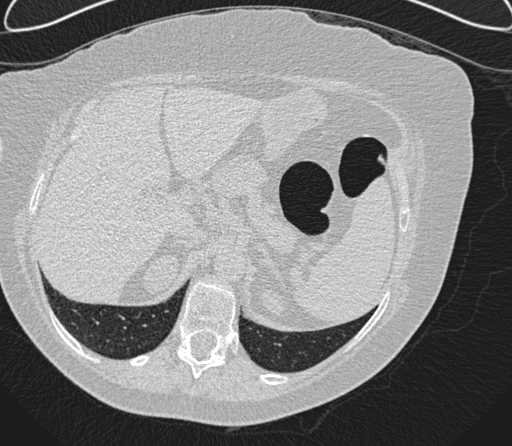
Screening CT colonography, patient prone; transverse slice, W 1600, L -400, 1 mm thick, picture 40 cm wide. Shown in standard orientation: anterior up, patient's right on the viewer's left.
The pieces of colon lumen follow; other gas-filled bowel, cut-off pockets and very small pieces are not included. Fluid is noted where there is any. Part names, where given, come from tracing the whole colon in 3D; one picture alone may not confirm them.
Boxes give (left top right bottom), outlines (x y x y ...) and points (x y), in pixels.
Level: about 14 cm above the top of the iliac crests. The open lumen of the colon shows in 2 places.
Loop of colon, on the patient's left, at (280 162 332 234): 3.9 cm wide. Loop of colon, on the patient's left, at (339 138 385 196): 2.9 cm wide.
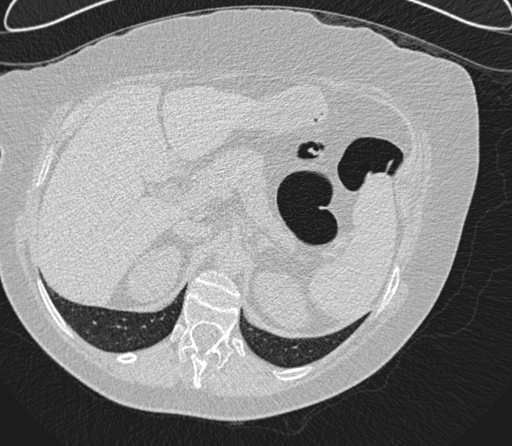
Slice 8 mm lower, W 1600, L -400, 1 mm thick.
The open lumen of the colon shows in 2 places.
Loop of colon, on the patient's left, at (277 171 336 243): 3.4 cm wide. Loop of colon, on the patient's left, at outline (360 138 387 141 399 149 402 158 393 173 388 173 394 161 391 158 386 163 384 171 368 170 360 185 351 190 340 179 338 165 349 145): 2.6 cm wide.
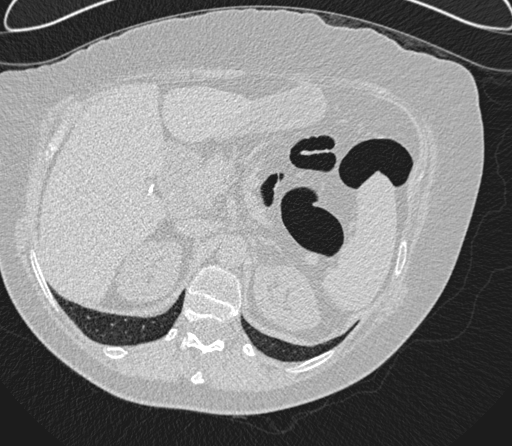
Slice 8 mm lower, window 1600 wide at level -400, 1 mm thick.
Colon lumen: 2 pieces.
Loop of colon, on the patient's left, at outline (298 188 312 191 316 200 311 205 328 212 340 225 342 243 331 255 301 245 283 221 282 199 288 192): 3.3 cm wide. Loop of colon, on the patient's left, at (339 139 412 187): 2.5 cm wide.